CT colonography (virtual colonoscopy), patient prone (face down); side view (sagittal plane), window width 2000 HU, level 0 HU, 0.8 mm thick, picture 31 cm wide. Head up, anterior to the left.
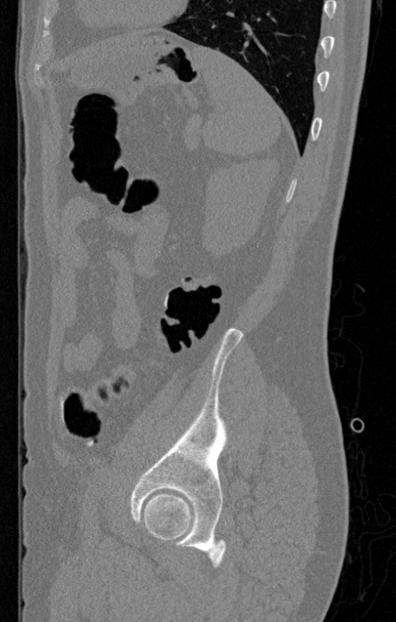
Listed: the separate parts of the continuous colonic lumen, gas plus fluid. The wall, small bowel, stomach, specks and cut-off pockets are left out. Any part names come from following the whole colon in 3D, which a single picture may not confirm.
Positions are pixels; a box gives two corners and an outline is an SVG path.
The plane lies 8 cm left of the midline. Colon lumen: 4 pieces.
| Part | Place | Width | Content |
| --- | --- | --- | --- |
| sigmoid colon | outline M72 393L77 395L82 410L88 413H94L96 419L99 421V428L97 432L91 436L84 437L78 435L71 431L66 423L65 403Z | 1.9 cm | gas-filled; some tagged residue lies along the wall |
| transverse colon | x1=70 y1=94 x2=127 y2=203 | 3.4 cm | no fluid |
| transverse colon | x1=123 y1=180 x2=157 y2=212 | 1.8 cm | filled with gas |
| descending colon near the sigmoid colon | outline M210 286H216L220 290L218 297L210 299L212 303L218 304L217 314L207 324L200 337L189 328L186 332L189 345L180 339L178 341L180 348L173 352L161 324L162 319L169 326L180 323L177 318L170 317L166 313L169 293L177 288L189 292L196 291L199 287L205 289Z | 2.9 cm | gas-filled; some tagged residue lies along the wall |